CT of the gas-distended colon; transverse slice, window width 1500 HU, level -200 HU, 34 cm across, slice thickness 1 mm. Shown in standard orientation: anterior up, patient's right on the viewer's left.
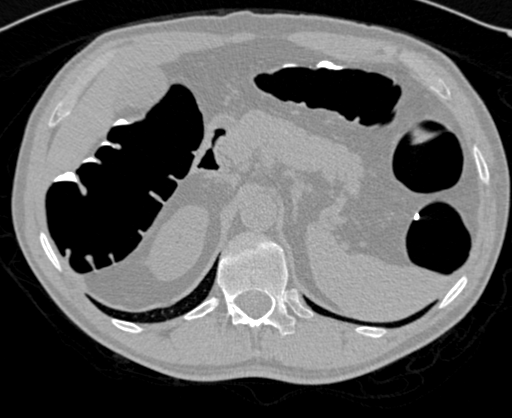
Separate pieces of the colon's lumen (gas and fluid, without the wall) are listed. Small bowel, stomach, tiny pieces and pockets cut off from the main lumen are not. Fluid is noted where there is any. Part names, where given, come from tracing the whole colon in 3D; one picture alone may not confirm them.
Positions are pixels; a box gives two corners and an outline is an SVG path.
The fluid lies against the front wall of the bowel, so the patient is prone.
The slice lies about 15 cm above the top of the iliac crests. 5 separate pieces of colon lumen.
1. Transverse colon running into the hepatic flexure, on the patient's right: outline M172 85L186 88L201 114L202 138L196 149L190 151L193 157L186 174L182 178L167 175L176 186L165 200L151 189L147 192L161 206L145 230H136L141 238L123 258L116 261L109 252L111 263L97 268L93 256L87 253L83 257L91 270H75L70 264L71 249L66 247L63 255L48 226L46 196L53 179L73 173L80 194L86 196L88 190L76 171L86 163L100 165L102 161L95 154L103 146L120 150V143L107 138L110 130L145 119Z; 4.2 cm wide; a little fluid, tagged (1350 HU), up to 7 mm deep, fluid at x1=52 y1=172 x2=76 y2=182.
2. Transverse colon, on the patient's left: outline M322 61L343 70L375 73L391 80L400 89L390 112L391 119L366 125L358 115L351 120L334 109L310 107L303 100H283L260 88L255 81L258 75H272L286 68L315 71Z; 3.1 cm wide; under 5% fluid, tagged bright, near 1480 HU, up to 7 mm deep, fluid at x1=317 y1=61 x2=342 y2=70.
3. Transverse colon, on the patient's left: x1=393 y1=132 x2=462 y2=192; 3.2 cm wide.
4. Descending colon, on the patient's left: x1=407 y1=202 x2=470 y2=273; 3.8 cm wide.
5. Transverse colon near the left colic (splenic) flexure, on the patient's left: x1=422 y1=121 x2=444 y2=130; 0.6 cm wide.